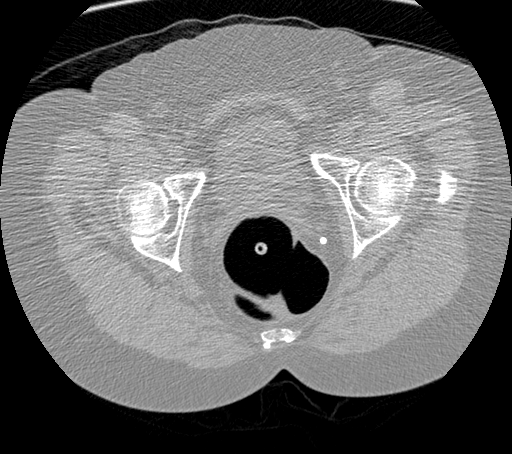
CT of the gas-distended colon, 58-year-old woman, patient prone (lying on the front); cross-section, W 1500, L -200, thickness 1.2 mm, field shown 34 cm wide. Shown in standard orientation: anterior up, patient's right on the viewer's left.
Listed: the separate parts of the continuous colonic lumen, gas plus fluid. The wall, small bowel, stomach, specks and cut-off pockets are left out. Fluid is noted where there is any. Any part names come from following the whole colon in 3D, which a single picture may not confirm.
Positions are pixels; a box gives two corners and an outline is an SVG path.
Height: about 11 cm below the iliac crests. The open lumen of the colon shows in 2 places.
1. Colon, near the midline: outline M261 217L284 224L289 230L291 248L298 241L327 270L321 297L303 312L290 310L281 289L265 295L255 293L234 281L226 269L224 251L233 231L243 221Z; 4.5 cm wide.
2. Colon, near the midline: x1=237 y1=297 x2=269 y2=319; 0.6 cm wide.